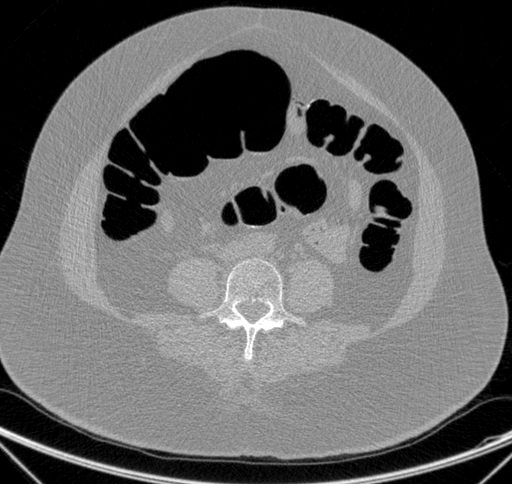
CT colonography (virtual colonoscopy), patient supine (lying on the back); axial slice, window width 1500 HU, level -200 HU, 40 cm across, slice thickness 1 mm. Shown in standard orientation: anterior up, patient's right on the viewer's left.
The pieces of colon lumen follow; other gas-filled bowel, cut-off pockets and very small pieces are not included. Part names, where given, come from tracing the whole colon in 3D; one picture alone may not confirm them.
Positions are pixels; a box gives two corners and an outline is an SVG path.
The slice lies about 2 cm above the top of the iliac crests. The open lumen of the colon shows in 8 places.
1. Colon, on the patient's right: outline M242 50L273 61L286 76L289 97L278 142L268 150L248 149L245 131L241 129V152L237 156L206 154V165L193 175H176L169 170L164 173L149 158L148 165L159 183L141 178L139 182L157 193V202L139 205L152 211L154 220L122 239L108 235L102 226L108 195L124 201L127 198L108 189L105 168L113 166L135 177L131 170L108 156L115 136L125 129L145 153L144 145L130 126L139 111L158 95L163 96L197 62Z; 6.4 cm wide; no fluid.
2. Colon, near the midline: x1=222 y1=203 x2=236 y2=224; 1.0 cm wide; gas only.
3. Colon, near the midline: x1=235 y1=187 x2=275 y2=227; 2.1 cm wide; gas only.
4. Colon, on the patient's left: x1=275 y1=165 x2=325 y2=213; 3.0 cm wide; gas-filled, no fluid.
5. Colon, on the patient's left: outline M318 100L326 101L330 107L335 105L341 107L345 112L344 121L347 123L352 116L362 121L351 148L345 153L333 154L327 149L335 138L332 133L322 138L320 146L309 140L306 113L312 103Z; 2.4 cm wide; no fluid.
6. Colon, on the patient's left: outline M374 124L385 131L392 139L396 140L402 148L401 153L394 160L396 164H400L391 171L378 173L368 170L364 164L372 156L367 152L360 159L355 157V151L361 145V141L368 129Z; 2.2 cm wide; gas only.
7. Colon, on the patient's left: x1=360 y1=218 x2=399 y2=270; 1.9 cm wide; gas only.
8. Colon, on the patient's left: outline M386 180L394 184L395 189L409 202L411 209L407 216L402 218L392 215L388 213V209L385 206L375 203L371 207V211V189L376 183Z; 1.9 cm wide; filled with gas.